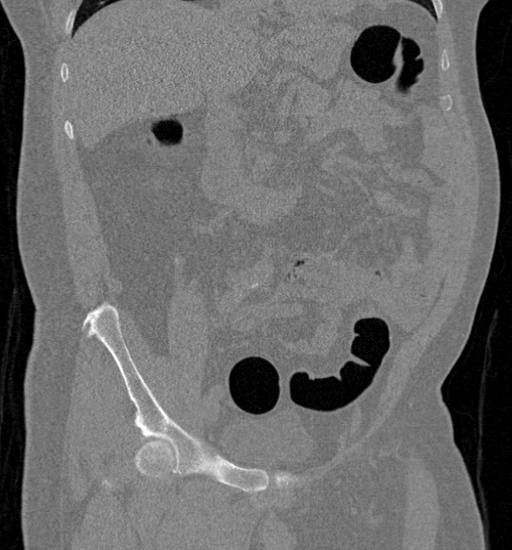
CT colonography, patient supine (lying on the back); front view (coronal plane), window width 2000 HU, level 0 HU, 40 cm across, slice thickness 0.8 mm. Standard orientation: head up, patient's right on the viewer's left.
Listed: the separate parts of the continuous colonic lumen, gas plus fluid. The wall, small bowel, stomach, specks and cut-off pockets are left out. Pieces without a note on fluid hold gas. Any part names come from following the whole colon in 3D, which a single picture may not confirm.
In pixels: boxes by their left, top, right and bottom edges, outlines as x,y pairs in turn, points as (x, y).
Colon lumen: 5 pieces.
Hepatic flexure, on the patient's right, at (l=153, t=121, r=181, b=142): 1.5 cm wide. Rectosigmoid region, near the midline, at (l=230, t=357, r=278, b=413): 3.7 cm wide. Sigmoid colon near the descending colon, on the patient's left, at outline (364,319,382,321,388,332,387,349,366,387,345,405,331,410,318,410,296,403,291,397,290,387,296,373,305,373,312,381,334,377,340,382,340,371,348,362,360,367,371,366,352,352,353,341,360,335,355,332,356,323): 2.5 cm wide. Left colic (splenic) flexure, on the patient's left, at (l=351, t=26, r=399, b=82): 3.2 cm wide. Descending colon running into the left colic (splenic) flexure, on the patient's left, at outline (403,38,409,39,415,43,418,47,419,53,414,57,414,59,422,60,422,68,414,77,414,82,406,86,404,89,401,85,399,85,399,79,405,64,402,52,404,48,404,45,402,43): 1.3 cm wide.